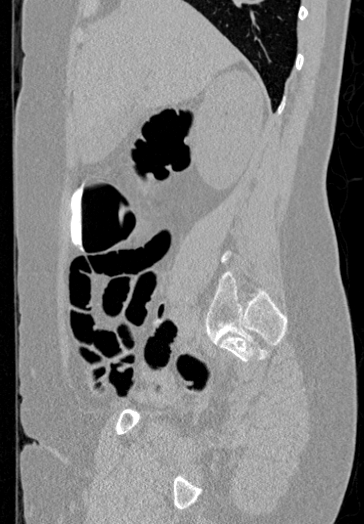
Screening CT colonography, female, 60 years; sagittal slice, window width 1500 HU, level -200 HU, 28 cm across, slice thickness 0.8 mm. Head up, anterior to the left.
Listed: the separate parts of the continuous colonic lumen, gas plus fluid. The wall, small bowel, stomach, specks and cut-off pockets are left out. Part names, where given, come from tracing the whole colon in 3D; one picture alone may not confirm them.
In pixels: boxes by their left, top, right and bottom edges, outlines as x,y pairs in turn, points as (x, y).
The fluid lies against the anterior wall of the bowel, so the patient is prone (face down).
The plane lies 5 cm right of the midline. Colon lumen: 3 pieces.
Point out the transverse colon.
(l=71, t=183, r=134, b=252), 3.7 cm wide, 20% of it is fluid, tagged bright, near 750 HU, up to 11 mm deep, fluid at (l=71, t=183, r=84, b=250); transverse colon running into the right colic (hepatic) flexure, (l=132, t=110, r=191, b=179), 3.0 cm wide, gas-filled, no fluid.
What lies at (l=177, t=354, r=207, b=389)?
Sigmoid colon, 1.7 cm wide, no fluid.